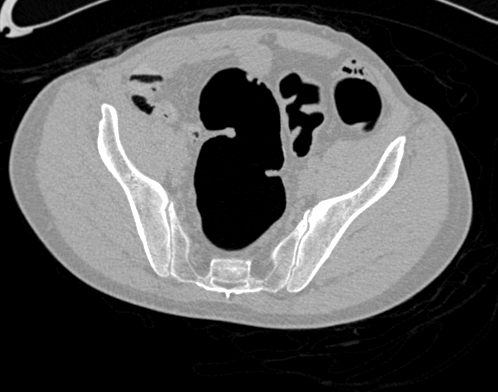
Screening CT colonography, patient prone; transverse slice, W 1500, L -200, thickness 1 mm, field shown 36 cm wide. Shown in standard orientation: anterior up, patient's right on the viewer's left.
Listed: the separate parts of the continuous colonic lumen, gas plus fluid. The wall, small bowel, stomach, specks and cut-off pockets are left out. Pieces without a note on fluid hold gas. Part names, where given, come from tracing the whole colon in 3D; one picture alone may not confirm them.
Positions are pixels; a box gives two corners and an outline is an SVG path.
The slice lies about 9 cm below the iliac crests. 3 separate pieces of colon lumen.
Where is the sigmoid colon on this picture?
Sigmoid colon near the rectum, near the midline, x1=194 y1=68 x2=285 y2=249, 5.7 cm wide; on the patient's left, outline M290 74H296L301 83L317 88V101L302 103L298 110L307 115L314 113L322 115L321 122L311 130L310 144L303 155L297 154L293 144L302 127L296 125L290 128L289 114L286 110L287 106L297 98V94L284 97L280 90L281 81Z, 1.4 cm wide; on the patient's left, x1=335 y1=78 x2=380 y2=128, 3.1 cm wide.
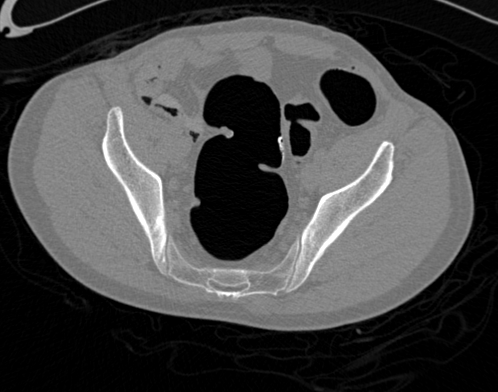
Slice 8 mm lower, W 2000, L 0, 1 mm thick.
3 separate pieces of colon lumen.
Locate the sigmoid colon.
Sigmoid colon near the rectum, near the midline, x1=191 y1=75 x2=287 y2=259, 6.0 cm wide, gas-filled; some tagged residue lies along the wall; on the patient's left, outline M307 103L317 113L318 119L314 120L299 117L295 120L309 132V146L304 154H293L290 140L292 122L290 119L286 118L285 106L288 104L298 106Z, 1.4 cm wide; on the patient's left, x1=320 y1=70 x2=375 y2=125, 3.2 cm wide.
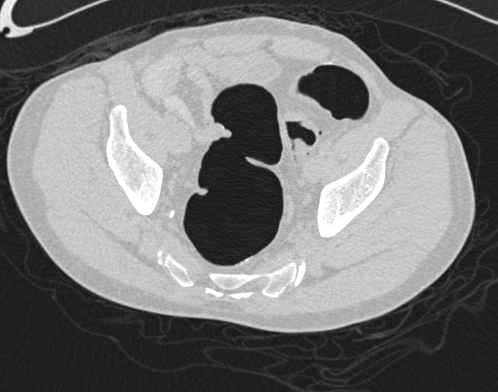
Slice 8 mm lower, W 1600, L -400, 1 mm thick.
Colon lumen: 3 pieces.
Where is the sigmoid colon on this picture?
Stretch from the rectum to the sigmoid colon, near the midline, x1=184 y1=84 x2=282 y2=264, 5.8 cm wide; on the patient's left, outline M287 122H296L301 127L311 131L314 135V141L311 144H308L299 136L292 138L288 132Z, 1.0 cm wide; on the patient's left, x1=299 y1=65 x2=367 y2=118, 3.2 cm wide.